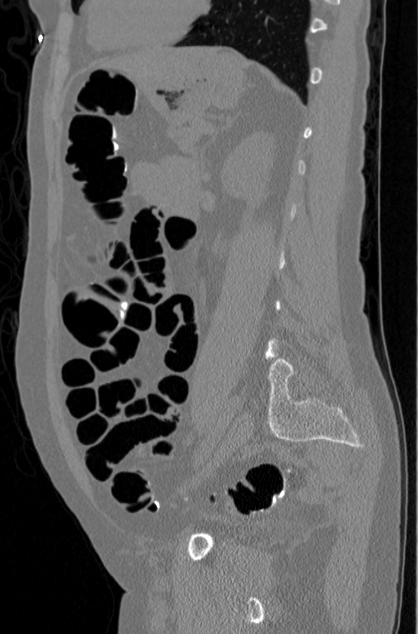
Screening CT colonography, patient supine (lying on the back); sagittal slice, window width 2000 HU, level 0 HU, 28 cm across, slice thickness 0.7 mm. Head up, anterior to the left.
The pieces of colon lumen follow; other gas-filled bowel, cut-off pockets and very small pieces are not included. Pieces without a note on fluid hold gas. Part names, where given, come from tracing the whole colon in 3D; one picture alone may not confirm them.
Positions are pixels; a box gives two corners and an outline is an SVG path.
The plane lies 3 cm left of the midline. Colon lumen: 6 pieces.
1. Transverse colon: outline M69 293L74 296L76 304L91 299L102 305L117 321L112 330H102L98 333L104 339L99 346L92 347L79 341L64 323L62 305Z; 2.4 cm wide.
2. Transverse colon: x1=66 y1=115 x2=125 y2=217; 2.8 cm wide; under 5% fluid, contrast-tagged, about 710 HU, fluid at x1=111 y1=126 x2=118 y2=152.
3. Splenic flexure: x1=78 y1=70 x2=134 y2=114; 2.1 cm wide.
4. Transverse colon: x1=109 y1=279 x2=124 y2=291; 0.8 cm wide.
5. Sigmoid colon: outline M119 473L137 474L145 481L144 486L148 490L142 492L137 497L136 501L138 503H143L149 498V501L136 511H129L128 508L133 505L132 503L119 501L113 495L112 487L115 483L114 478Z; 1.8 cm wide.
6. Sigmoid colon: outline M263 464L272 465L279 472L285 474V492L283 495L274 492L267 507L249 509L248 513H243L237 508L229 490L237 491V484L240 482L241 485L254 493L256 491L255 487L246 476L249 470L258 468Z; 1.9 cm wide; about 5% fluid, tagged bright, near 400 HU, up to 5 mm deep, fluid at x1=279 y1=472 x2=285 y2=495.